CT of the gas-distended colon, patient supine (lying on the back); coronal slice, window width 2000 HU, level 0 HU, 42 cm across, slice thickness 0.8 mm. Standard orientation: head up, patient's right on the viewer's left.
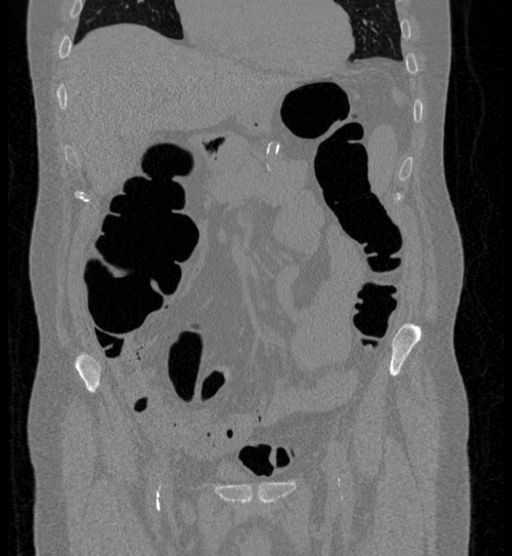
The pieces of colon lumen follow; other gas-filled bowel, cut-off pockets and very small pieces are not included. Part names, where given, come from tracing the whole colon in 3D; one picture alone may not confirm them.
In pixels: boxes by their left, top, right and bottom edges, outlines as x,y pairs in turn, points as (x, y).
Colon lumen: 8 pieces.
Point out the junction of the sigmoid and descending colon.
On the patient's left, (l=354, t=284, r=395, b=337), 2.4 cm wide, gas-filled, no fluid.
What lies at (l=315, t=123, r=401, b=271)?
Descending colon near the splenic flexure, 4.2 cm wide, filled with gas.
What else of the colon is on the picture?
Ascending colon running into the cecum, on the patient's right, outline (158,144,174,145,191,158,189,171,171,178,182,188,184,201,181,208,170,211,190,218,197,229,197,240,188,257,173,260,179,266,180,277,172,293,164,293,154,278,149,279,151,289,162,298,160,306,150,311,138,327,122,333,110,332,96,324,89,310,87,263,97,260,114,278,129,274,128,269,106,260,96,245,105,234,104,219,109,215,121,216,111,211,110,206,113,198,126,194,127,180,152,179,142,162,147,151), 5.7 cm wide, filled with gas.
Transverse colon, on the patient's right, (l=169, t=332, r=201, b=399), 2.4 cm wide, gas-filled, no fluid.
Transverse colon, on the patient's right, outline (214,372,221,374,223,377,223,382,212,395,205,398,202,395,203,383,205,379), 1.3 cm wide, no fluid.
Sigmoid colon, near the midline, (l=239, t=445, r=272, b=475), 1.8 cm wide, gas-filled, no fluid.
Sigmoid colon, near the midline, (l=277, t=448, r=288, b=465), 0.9 cm wide, no fluid.
Splenic flexure, on the patient's left, (l=281, t=83, r=348, b=138), 4.1 cm wide, filled with gas.